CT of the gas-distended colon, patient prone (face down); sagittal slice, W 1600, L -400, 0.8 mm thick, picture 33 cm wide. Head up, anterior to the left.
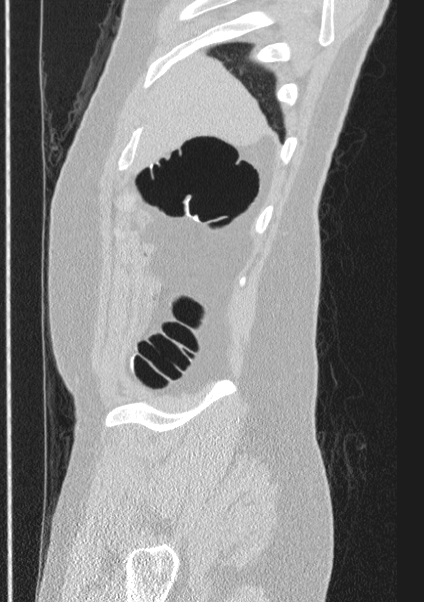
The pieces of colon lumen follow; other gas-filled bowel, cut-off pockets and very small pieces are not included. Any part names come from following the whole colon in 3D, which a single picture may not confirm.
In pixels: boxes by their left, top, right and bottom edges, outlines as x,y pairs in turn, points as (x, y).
The plane lies 12 cm right of the midline. 5 separate pieces of colon lumen.
| Part | Place | Width | Content |
| --- | --- | --- | --- |
| cecum near the ascending colon | outline (137,355,167,382,161,387,152,387,144,383,136,375,136,372,132,371,130,368,131,358) | 1.3 cm | 10% of it is fluid, tagged bright, near 380 HU, up to 4 mm deep, fluid at (l=130, t=357, r=134, b=371) |
| hepatic flexure | outline (196,137,214,137,229,144,237,153,234,164,244,161,257,174,258,187,252,201,221,225,210,224,228,218,226,214,203,221,194,219,199,216,197,213,187,214,186,201,192,198,191,194,181,202,183,214,170,215,146,201,136,184,136,178,146,168,153,180,154,165,159,168,160,161,168,161,175,151,181,157,182,145) | 4.5 cm | a little fluid, tagged (420 HU), up to 4 mm deep, fluid at (l=186, t=199, r=190, b=210) |
| upper cecum or lowest ascending colon | outline (156,335,161,335,175,345,189,362,184,370,176,363,172,363,174,368,180,373,180,376,175,379,157,368,156,365,138,349,138,344,143,341,154,348,155,346,149,339) | 1.9 cm | gas only |
| upper cecum or lowest ascending colon | outline (167,323,176,323,186,328,191,333,196,342,196,350,189,348,183,343,167,335,163,330,164,324) | 1.2 cm | filled with gas |
| ascending colon near the cecum | (l=173, t=298, r=202, b=327) | 1.8 cm | filled with gas |